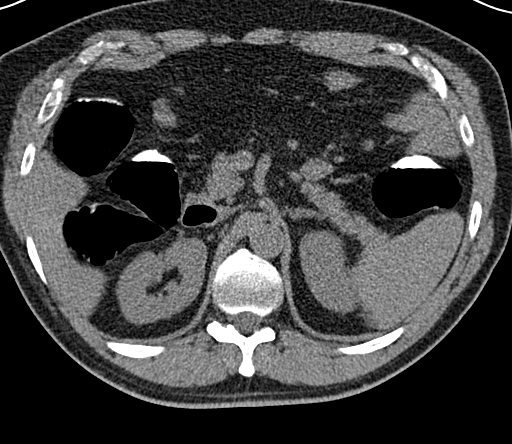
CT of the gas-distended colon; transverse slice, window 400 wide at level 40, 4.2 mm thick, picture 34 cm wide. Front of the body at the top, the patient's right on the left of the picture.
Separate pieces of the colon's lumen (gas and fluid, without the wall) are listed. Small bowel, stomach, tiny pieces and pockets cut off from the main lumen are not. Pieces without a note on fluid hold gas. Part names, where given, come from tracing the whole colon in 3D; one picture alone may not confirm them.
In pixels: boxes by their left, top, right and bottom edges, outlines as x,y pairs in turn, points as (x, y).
The fluid lies against the front wall of the bowel, so the patient is prone (lying on the front).
The slice lies about 15 cm above the iliac crests. 4 separate pieces of colon lumen.
Transverse colon, on the patient's right, at (l=55, t=98, r=131, b=174): 3.3 cm wide, a little fluid, up to 5 mm deep, fluid at (l=81, t=98, r=108, b=104). Hepatic flexure running into the ascending colon, on the patient's right, at outline (100,207,109,207,119,214,143,219,160,230,151,238,131,241,122,248,116,247,111,256,104,252,103,261,94,263,92,256,78,249,67,236,65,223,71,214,75,214,76,239,81,223,81,210,86,208,87,217,90,218,97,214): 2.6 cm wide. Hepatic flexure, on the patient's right, at (l=111, t=151, r=178, b=217): 3.3 cm wide, fluid fills about 10%, contrast-tagged, about 700 HU, up to 9 mm deep, fluid at (l=132, t=151, r=169, b=163). Descending colon, on the patient's left, at (l=375, t=156, r=458, b=215): 3.5 cm wide, 15% of it is fluid, tagged bright, near 980 HU, up to 10 mm deep, fluid at (l=393, t=156, r=440, b=170).